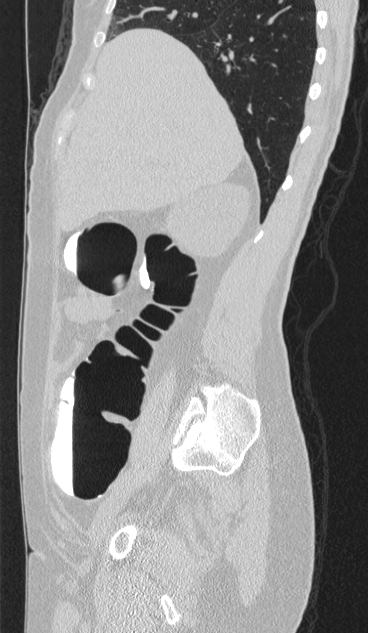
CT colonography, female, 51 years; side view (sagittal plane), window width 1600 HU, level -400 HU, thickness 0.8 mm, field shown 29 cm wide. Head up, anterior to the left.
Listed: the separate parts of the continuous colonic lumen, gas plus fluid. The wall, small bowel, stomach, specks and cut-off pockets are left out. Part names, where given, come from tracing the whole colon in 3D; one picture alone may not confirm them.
In pixels: boxes by their left, top, right and bottom edges, outlines as x,y pairs in turn, points as (x, y).
Patient prone (face down): fluid settles along the front wall.
The plane lies 7 cm right of the midline. The open lumen of the colon shows in 5 places.
1. Cecum near the ascending colon: outline (125,326,151,348,146,367,139,367,144,390,138,414,132,419,104,409,100,414,107,422,120,424,128,431,127,456,102,493,92,498,70,495,55,480,51,466,59,406,67,401,61,392,73,371,83,362,92,363,89,356,102,341,111,342,118,355,140,359,116,339,116,333); 5.6 cm wide; 20% of it is fluid, tagged bright, near 1140 HU, up to 20 mm deep, fluid at (l=51, t=377, r=76, b=495).
2. Transverse colon near the hepatic flexure: (l=64, t=223, r=136, b=294); 4.3 cm wide; about 15% fluid, tagged (1210 HU), up to 15 mm deep, fluid at (l=64, t=234, r=82, b=274).
3. Ascending colon: outline (136,320,157,331,159,333,158,338,151,339,147,337,133,325,133,323); 0.8 cm wide; filled with gas.
4. Hepatic flexure running into the ascending colon: (l=140, t=235, r=196, b=305); 3.0 cm wide; about 5% fluid, tagged (2020 HU), up to 9 mm deep, fluid at (l=140, t=262, r=150, b=281).
5. Ascending colon: outline (149,304,157,306,173,315,173,319,166,329,163,329,152,324,141,317,141,312); 1.4 cm wide; gas only.